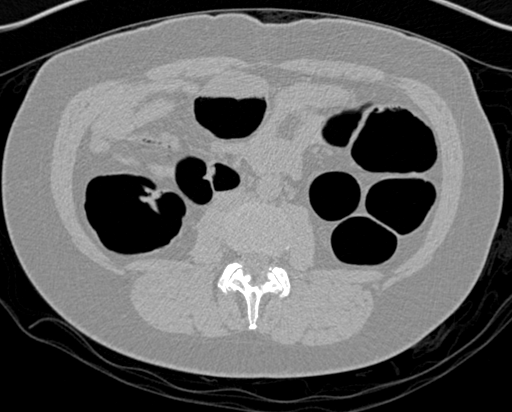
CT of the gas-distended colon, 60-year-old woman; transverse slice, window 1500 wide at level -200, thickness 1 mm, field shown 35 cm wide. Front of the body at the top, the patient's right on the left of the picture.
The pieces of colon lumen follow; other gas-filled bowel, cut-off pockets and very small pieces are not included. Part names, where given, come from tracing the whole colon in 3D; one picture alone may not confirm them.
In pixels: boxes by their left, top, right and bottom edges, outlines as x,y pairs in turn, points as (x, y).
Patient prone (face down): fluid settles along the anterior wall.
Level: about 5 cm above the top of the iliac crests. Colon lumen: 7 pieces.
| Part | Side | Place | Width | Content |
| --- | --- | --- | --- | --- |
| loop of colon | on the patient's right | (l=85, t=175, r=184, b=253) | 3.8 cm | filled with gas |
| loop of colon | near the midline | (l=195, t=74, r=271, b=138) | 4.2 cm | about 40% fluid, untagged (30 HU), up to 20 mm deep, fluid at (l=196, t=74, r=271, b=102) |
| loop of colon | on the patient's left | (l=309, t=172, r=359, b=220) | 3.2 cm | gas only |
| loop of colon | on the patient's left | outline (358,111,360,113,360,117,356,126,351,131,345,145,335,145,330,143,324,137,323,129,331,118,345,112) | 1.8 cm | filled with gas |
| loop of colon | on the patient's left | (l=331, t=217, r=396, b=264) | 3.2 cm | gas-filled, no fluid |
| loop of colon | on the patient's left | (l=351, t=109, r=436, b=172) | 4.1 cm | gas only |
| loop of colon | on the patient's left | (l=366, t=179, r=435, b=233) | 3.5 cm | gas-filled, no fluid |